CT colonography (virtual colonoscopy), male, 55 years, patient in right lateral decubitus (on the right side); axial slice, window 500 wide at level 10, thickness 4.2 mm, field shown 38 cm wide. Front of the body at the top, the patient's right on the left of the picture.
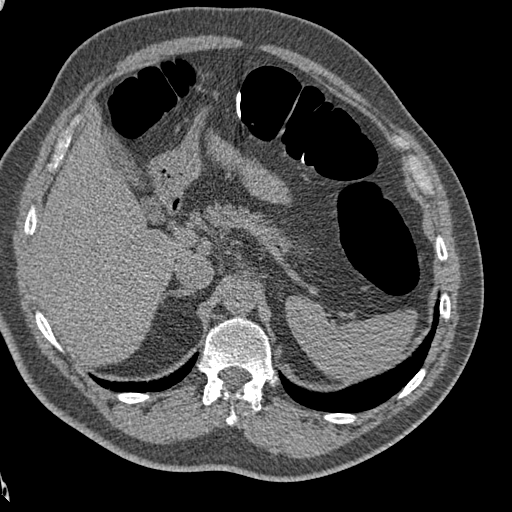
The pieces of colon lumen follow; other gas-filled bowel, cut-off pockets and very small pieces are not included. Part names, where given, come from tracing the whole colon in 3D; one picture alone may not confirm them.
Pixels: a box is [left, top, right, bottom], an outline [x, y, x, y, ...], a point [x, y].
Height: about 16 cm above the top of the iliac crests. Colon lumen: 5 pieces.
1. Right colic (hepatic) flexure, on the patient's right: [110, 68, 176, 136]; 3.6 cm wide; no fluid.
2. Right colic (hepatic) flexure, on the patient's right: outline [180, 61, 187, 64, 193, 74, 193, 78, 191, 81, 188, 81, 185, 77, 184, 78, 187, 89, 181, 94, 179, 94, 176, 91, 169, 77, 163, 69, 163, 66, 165, 64, 172, 63, 181, 73, 182, 72, 177, 64]; 1.1 cm wide; gas only.
3. Transverse colon, near the midline: [237, 67, 297, 139]; 3.5 cm wide; gas-filled, no fluid.
4. Transverse colon, on the patient's left: outline [306, 87, 315, 88, 323, 98, 311, 114, 328, 103, 329, 113, 343, 111, 357, 125, 359, 134, 370, 142, 376, 163, 369, 173, 351, 179, 332, 178, 313, 164, 307, 164, 304, 150, 298, 158, 287, 151, 283, 137]; 4.2 cm wide; gas-filled, no fluid.
5. Left colic (splenic) flexure, on the patient's left: [339, 182, 417, 294]; 4.8 cm wide; no fluid.